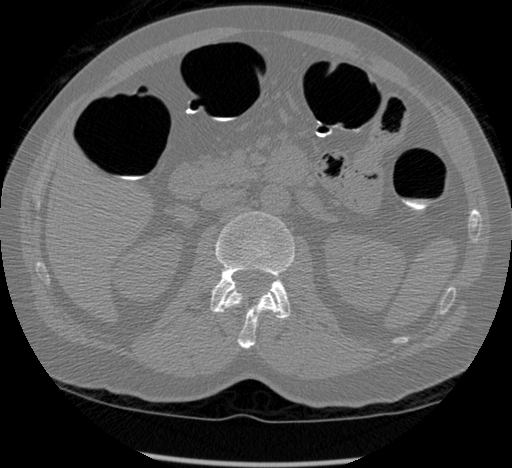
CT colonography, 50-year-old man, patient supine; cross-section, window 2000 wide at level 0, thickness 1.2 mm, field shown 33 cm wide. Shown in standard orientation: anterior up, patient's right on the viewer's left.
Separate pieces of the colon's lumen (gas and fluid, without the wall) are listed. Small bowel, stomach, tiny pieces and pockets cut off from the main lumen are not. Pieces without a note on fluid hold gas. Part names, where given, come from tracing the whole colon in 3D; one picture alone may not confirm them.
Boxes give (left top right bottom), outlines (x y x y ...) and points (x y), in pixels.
Level: about 9 cm above the top of the iliac crests. The open lumen of the colon shows in 5 places.
Ascending colon near the hepatic flexure, on the patient's right, at (74 95 170 174): 5.0 cm wide, gas, with bright residue at its wall. Transverse colon, near the midline, at (181 43 264 120): 4.0 cm wide, gas, with bright residue at its wall. Transverse colon, on the patient's left, at (304 62 379 128): 3.4 cm wide. Descending colon, on the patient's left, at (393 149 445 197): 3.1 cm wide. Descending colon, on the patient's left, at (408 198 435 210): 0.7 cm wide, filled with fluid, tagged bright, near 460 HU.